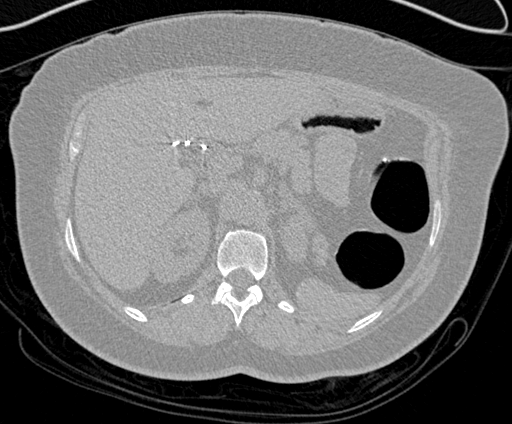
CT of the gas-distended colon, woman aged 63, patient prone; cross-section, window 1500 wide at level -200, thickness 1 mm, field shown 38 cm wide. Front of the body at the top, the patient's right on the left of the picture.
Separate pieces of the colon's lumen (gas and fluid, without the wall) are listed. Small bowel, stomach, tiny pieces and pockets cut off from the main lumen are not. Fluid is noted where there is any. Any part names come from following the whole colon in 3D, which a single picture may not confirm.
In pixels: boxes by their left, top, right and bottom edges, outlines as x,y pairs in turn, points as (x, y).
Level: about 12 cm above the iliac crests. The open lumen of the colon shows in 2 places.
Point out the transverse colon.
On the patient's left, (l=371, t=162, r=428, b=231), 4.1 cm wide.
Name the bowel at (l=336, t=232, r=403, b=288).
Descending colon, 4.0 cm wide.